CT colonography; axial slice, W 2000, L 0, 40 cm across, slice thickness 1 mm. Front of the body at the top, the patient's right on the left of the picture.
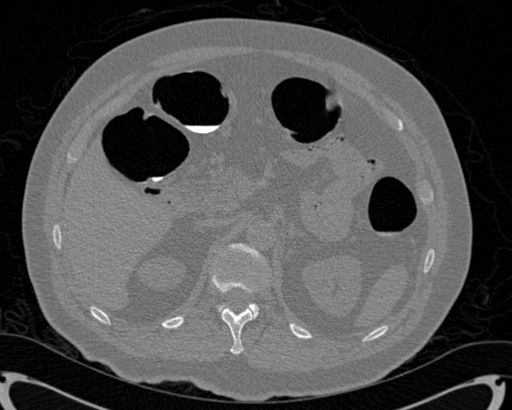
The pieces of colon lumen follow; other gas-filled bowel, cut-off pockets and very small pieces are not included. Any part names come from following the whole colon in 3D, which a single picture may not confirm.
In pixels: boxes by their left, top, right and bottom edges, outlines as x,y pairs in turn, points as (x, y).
Patient supine (lying on the back): fluid settles along the posterior wall.
Level: about 12 cm above the iliac crests. 4 separate pieces of colon lumen.
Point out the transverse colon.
On the patient's left, (l=272, t=78, r=339, b=142), 4.0 cm wide, gas only.
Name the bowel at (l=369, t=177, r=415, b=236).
Descending colon, 3.6 cm wide, 5% of it is fluid, about 120 HU, up to 5 mm deep, fluid at (l=378, t=231, r=397, b=236).
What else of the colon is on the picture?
Ascending colon near the right colic (hepatic) flexure, on the patient's right, (l=102, t=108, r=188, b=180), 4.6 cm wide, gas-filled; some tagged residue lies along the wall.
Right colic (hepatic) flexure, on the patient's right, (l=153, t=72, r=228, b=132), 4.1 cm wide, 5% of it is fluid, tagged bright, near 1370 HU, up to 7 mm deep, fluid at (l=185, t=124, r=218, b=132).